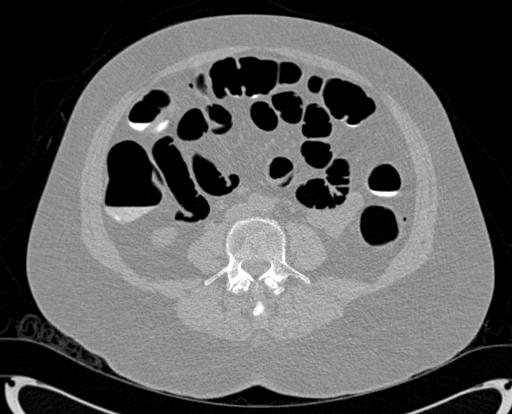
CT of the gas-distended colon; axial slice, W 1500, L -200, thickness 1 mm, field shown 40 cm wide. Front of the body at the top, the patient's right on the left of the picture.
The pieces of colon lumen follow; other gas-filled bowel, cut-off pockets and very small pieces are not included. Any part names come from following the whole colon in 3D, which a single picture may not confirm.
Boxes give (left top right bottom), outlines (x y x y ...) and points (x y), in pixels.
The fluid lies against the posterior wall of the bowel, so the patient is supine (lying on the back).
Level: about 3 cm above the iliac crests. 8 separate pieces of colon lumen.
Ascending colon, on the patient's right, at (105 141 160 221): 3.7 cm wide, fluid fills about 15%, about 190 HU, up to 14 mm deep, fluid at (105 204 155 221). Transverse colon, on the patient's right, at outline (154 90 163 92 168 98 166 105 157 107 159 111 154 116 155 119 157 117 160 118 160 130 158 132 155 131 153 125 141 130 135 129 129 124 130 112 137 103 142 101 146 95): 2.0 cm wide, about 25% fluid, tagged bright, near 550 HU, up to 12 mm deep, fluid at (129 117 160 132). Transverse colon, near the midline, at (210 57 276 97): 2.5 cm wide, gas only. Transverse colon, near the midline, at (279 63 300 82): 1.5 cm wide, no fluid. Transverse colon, on the patient's left, at (308 76 321 91): 0.9 cm wide, gas-filled, no fluid. Transverse colon, on the patient's left, at (323 79 374 123): 2.6 cm wide, filled with gas. Descending colon, on the patient's left, at (361 206 397 244): 2.7 cm wide, gas-filled, no fluid. Transverse colon, on the patient's left, at (369 165 399 196): 2.3 cm wide, 15% of it is fluid, contrast-tagged, about 700 HU, up to 6 mm deep, fluid at (372 189 397 196).